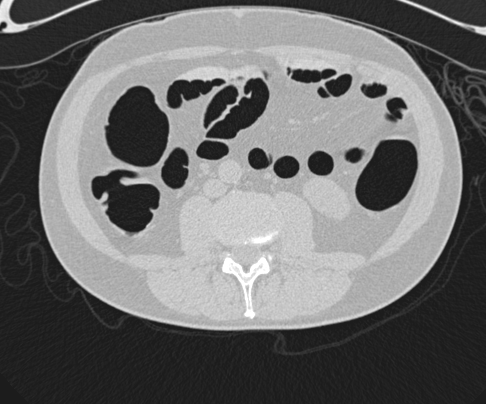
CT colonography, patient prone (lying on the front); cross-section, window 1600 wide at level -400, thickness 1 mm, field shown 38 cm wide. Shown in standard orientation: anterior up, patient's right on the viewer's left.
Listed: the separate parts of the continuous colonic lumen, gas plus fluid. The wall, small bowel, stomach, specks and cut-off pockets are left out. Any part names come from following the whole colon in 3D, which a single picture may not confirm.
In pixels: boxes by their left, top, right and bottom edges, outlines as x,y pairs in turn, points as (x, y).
Level: about 3 cm above the iliac crests. The open lumen of the colon shows in 3 places.
Loop of colon, on the patient's right, at outline (117,170,129,171,135,175,121,176,118,179,120,184,146,184,158,191,157,206,148,208,152,214,151,218,138,231,126,230,110,219,106,212,109,207,109,194,106,190,99,198,93,193,94,178,106,176): 3.1 cm wide, gas-filled, no fluid. Loop of colon, on the patient's right, at (l=106, t=86, r=168, b=165): 4.6 cm wide, gas only. Loop of colon, on the patient's left, at (l=356, t=140, r=416, b=210): 3.8 cm wide, filled with gas.
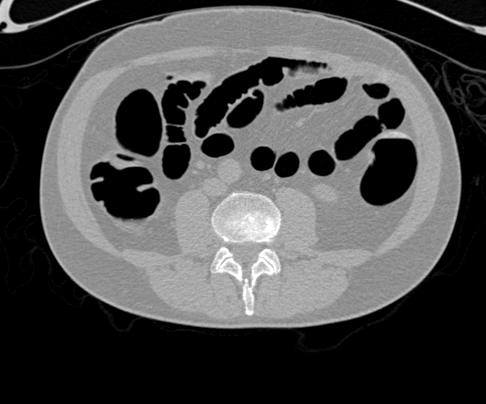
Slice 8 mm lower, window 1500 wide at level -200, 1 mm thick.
The open lumen of the colon shows in 3 places.
Loop of colon, on the patient's right, at (l=91, t=163, r=158, b=218): 2.8 cm wide, filled with gas. Loop of colon, on the patient's right, at (l=116, t=89, r=161, b=155): 3.5 cm wide, no fluid. Loop of colon, on the patient's left, at (l=361, t=132, r=416, b=204): 3.3 cm wide, fluid fills about 5%, near 200 HU, up to 7 mm deep, fluid at (l=385, t=132, r=409, b=140).
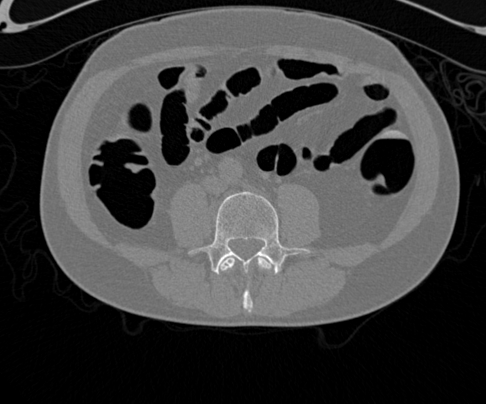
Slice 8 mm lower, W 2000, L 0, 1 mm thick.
Colon lumen: 3 pieces.
Loop of colon, on the patient's right, at (l=89, t=139, r=154, b=227): 3.5 cm wide, gas only. Loop of colon, on the patient's right, at (l=130, t=104, r=150, b=130): 1.6 cm wide, gas-filled, no fluid. Loop of colon, on the patient's left, at (l=361, t=131, r=413, b=193): 3.2 cm wide, 10% of it is fluid, tagged (210 HU), up to 8 mm deep, fluid at (l=380, t=131, r=407, b=140).